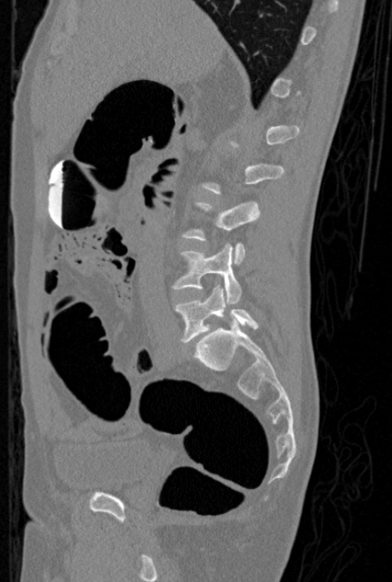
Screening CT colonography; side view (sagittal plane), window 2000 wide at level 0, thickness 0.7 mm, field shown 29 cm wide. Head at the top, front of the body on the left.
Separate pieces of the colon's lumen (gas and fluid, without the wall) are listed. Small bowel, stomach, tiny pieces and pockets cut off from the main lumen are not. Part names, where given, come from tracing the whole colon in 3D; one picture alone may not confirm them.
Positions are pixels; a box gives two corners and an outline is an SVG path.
The fluid lies against the front wall of the bowel, so the patient is prone (lying on the front).
The plane lies 3 cm right of the midline. The open lumen of the colon shows in 5 places.
Transverse colon at x1=48 y1=161 x2=94 y2=229: 3.3 cm wide, fluid fills about 35%, contrast-tagged, about 900 HU, up to 13 mm deep, fluid at x1=48 y1=161 x2=65 y2=228. Sigmoid colon at outline M78 303L91 309L88 318L97 317L100 321L104 334L98 340L107 342L102 355L111 357L113 371L120 373L129 386L128 405L121 417L114 420L91 411L67 386L50 359L52 322L60 312Z: 3.8 cm wide, no fluid. Transverse colon near the right colic (hepatic) flexure at outline M140 80L156 82L172 91L174 123L166 144L160 148L153 146L152 135L140 139L141 146L128 157L122 183L110 189L92 173L95 166L75 156L74 148L84 125L88 119L94 120L92 114L106 96L123 84Z: 4.1 cm wide, filled with gas. Rectum near the sigmoid colon at outline M164 379L188 381L204 391L223 393L254 416L267 446L265 472L256 487L242 486L196 462L184 444L192 424L172 433L156 429L142 419L140 401L144 389Z: 5.1 cm wide, no fluid. Rectum at outline M181 467L192 468L241 493L242 500L233 508L216 514H201L191 509H175L157 504L164 483L174 470Z: 3.0 cm wide, no fluid.